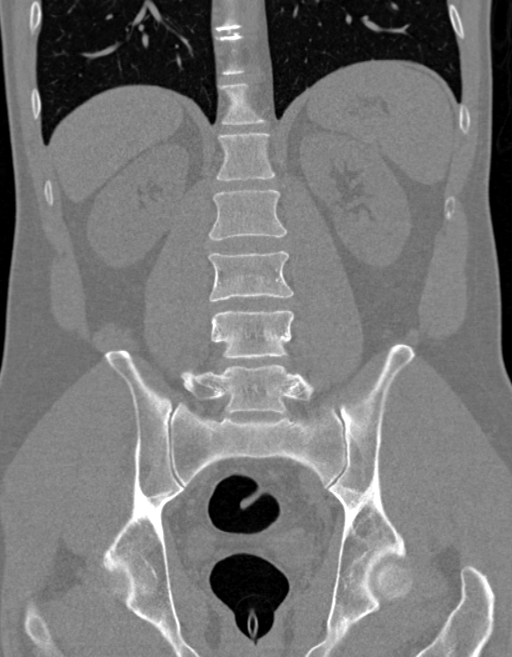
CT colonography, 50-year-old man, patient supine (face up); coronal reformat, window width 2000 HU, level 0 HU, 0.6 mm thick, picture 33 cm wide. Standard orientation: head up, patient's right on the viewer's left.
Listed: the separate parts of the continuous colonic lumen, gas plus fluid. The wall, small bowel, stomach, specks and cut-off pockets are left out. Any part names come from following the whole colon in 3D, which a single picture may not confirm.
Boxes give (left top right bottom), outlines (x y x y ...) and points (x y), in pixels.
2 separate pieces of colon lumen.
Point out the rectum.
Near the midline, outline (235 555 261 558 276 568 287 582 286 594 272 611 269 629 259 637 255 608 252 606 247 610 248 636 238 626 234 611 212 589 210 577 214 567), 3.4 cm wide, no fluid.
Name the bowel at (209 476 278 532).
Upper rectum or lowest sigmoid colon, 2.0 cm wide, gas only.